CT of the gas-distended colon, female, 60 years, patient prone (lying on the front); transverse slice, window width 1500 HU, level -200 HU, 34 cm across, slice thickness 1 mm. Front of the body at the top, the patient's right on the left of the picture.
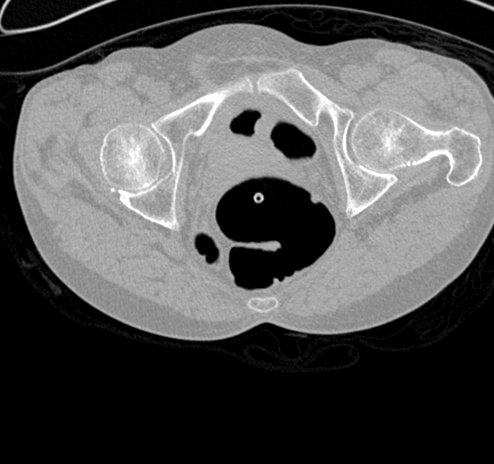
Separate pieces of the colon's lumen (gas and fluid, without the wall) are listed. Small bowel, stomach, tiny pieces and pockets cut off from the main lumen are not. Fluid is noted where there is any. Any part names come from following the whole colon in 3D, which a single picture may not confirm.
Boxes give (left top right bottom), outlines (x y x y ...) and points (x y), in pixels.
The slice lies about 14 cm below the iliac crests. Colon lumen: 2 pieces.
Sigmoid colon, on the patient's right, at outline (201 234 210 238 217 249 217 257 211 262 208 262 206 259 206 254 200 253 196 247 196 238): 1.1 cm wide. Rectum near the sigmoid colon, near the midline, at (216 178 334 288): 4.2 cm wide.